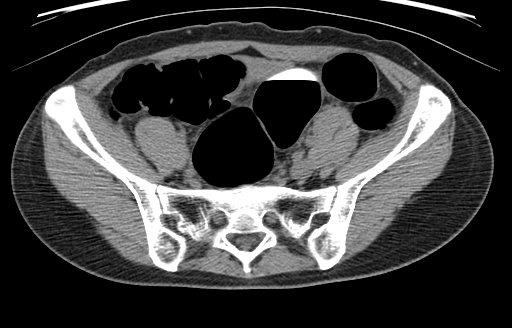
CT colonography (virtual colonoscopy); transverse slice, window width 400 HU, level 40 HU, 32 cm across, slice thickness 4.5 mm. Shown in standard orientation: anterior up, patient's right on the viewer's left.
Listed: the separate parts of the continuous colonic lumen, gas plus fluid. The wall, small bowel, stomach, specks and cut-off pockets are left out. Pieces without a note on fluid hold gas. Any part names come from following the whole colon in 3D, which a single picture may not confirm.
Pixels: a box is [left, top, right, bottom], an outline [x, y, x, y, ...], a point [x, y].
Position: prone, as the fluid layers on the front side.
Height: about 4 cm below the iliac crests. The open lumen of the colon shows in 6 places.
Cecum-ascending junction, on the patient's right, at [115, 87, 137, 110]: 1.0 cm wide. Cecum near the ascending colon, on the patient's right, at outline [218, 56, 231, 60, 237, 83, 219, 96, 220, 101, 228, 104, 212, 115, 214, 99, 209, 93, 204, 101, 205, 118, 197, 123, 175, 114, 173, 95, 166, 100, 166, 113, 151, 112, 146, 100, 124, 79, 128, 71, 138, 66, 152, 66, 161, 75, 167, 67, 190, 60, 196, 78, 208, 88, 210, 84, 202, 61]: 2.1 cm wide. Upper rectum or lowest sigmoid colon, near the midline, at [194, 110, 272, 182]: 3.9 cm wide. Sigmoid colon, near the midline, at [254, 69, 319, 145]: 3.5 cm wide, about 15% fluid, tagged (420 HU), up to 9 mm deep, fluid at [267, 69, 315, 82]. Sigmoid colon, on the patient's left, at [324, 54, 374, 99]: 2.8 cm wide. Sigmoid-descending junction, on the patient's left, at [355, 103, 387, 127]: 1.5 cm wide.